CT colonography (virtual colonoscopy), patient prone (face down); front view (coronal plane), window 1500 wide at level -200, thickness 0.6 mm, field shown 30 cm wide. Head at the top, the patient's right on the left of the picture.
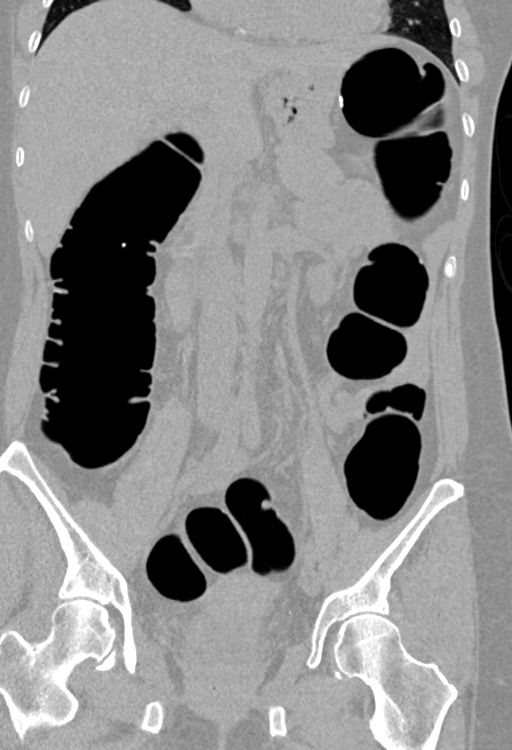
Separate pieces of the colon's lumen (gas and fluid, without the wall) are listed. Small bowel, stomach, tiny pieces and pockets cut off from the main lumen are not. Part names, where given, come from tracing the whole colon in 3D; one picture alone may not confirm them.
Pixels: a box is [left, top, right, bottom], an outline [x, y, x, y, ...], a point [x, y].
Colon lumen: 10 pieces.
Ascending colon near the cecum, on the patient's right, at outline [157, 141, 184, 157, 200, 177, 165, 237, 149, 239, 154, 250, 145, 251, 154, 261, 144, 292, 153, 299, 154, 349, 150, 368, 138, 371, 148, 373, 150, 383, 146, 395, 127, 400, 149, 404, 143, 427, 113, 461, 88, 468, 43, 429, 50, 420, 46, 399, 60, 402, 58, 389, 44, 391, 40, 382, 42, 366, 59, 366, 44, 360, 46, 343, 64, 343, 49, 335, 52, 322, 62, 323, 52, 316, 54, 294, 69, 293, 55, 285, 63, 279, 51, 275, 52, 255, 62, 248, 76, 210, 95, 184]: 5.3 cm wide, gas-filled, no fluid. Sigmoid colon, on the patient's right, at [147, 536, 205, 600]: 2.6 cm wide, no fluid. Hepatic flexure, on the patient's right, at outline [173, 134, 188, 135, 196, 143, 201, 152, 202, 157, 200, 162, 198, 162, 193, 157, 182, 151, 173, 142, 168, 140, 168, 135]: 0.9 cm wide, gas-filled, no fluid. Sigmoid colon, on the patient's right, at [186, 508, 245, 571]: 2.5 cm wide, gas only. Sigmoid colon, near the midline, at outline [244, 478, 258, 482, 265, 489, 268, 496, 261, 500, 260, 509, 273, 511, 291, 537, 293, 556, 283, 569, 272, 567, 261, 573, 253, 567, 251, 542, 226, 502, 230, 485]: 2.3 cm wide, gas-filled, no fluid. Descending colon, on the patient's left, at [327, 313, 405, 379]: 3.5 cm wide, filled with gas. Splenic flexure, on the patient's left, at [341, 48, 443, 136]: 4.5 cm wide, filled with gas. Junction of the sigmoid and descending colon, on the patient's left, at [345, 415, 420, 518]: 4.1 cm wide, gas only. Descending colon, on the patient's left, at [354, 243, 427, 326]: 3.6 cm wide, no fluid. Descending colon near the splenic flexure, on the patient's left, at [376, 133, 450, 216]: 3.4 cm wide, filled with gas.